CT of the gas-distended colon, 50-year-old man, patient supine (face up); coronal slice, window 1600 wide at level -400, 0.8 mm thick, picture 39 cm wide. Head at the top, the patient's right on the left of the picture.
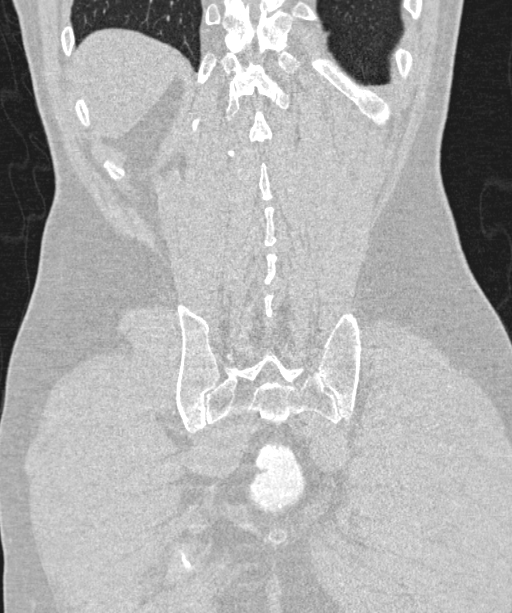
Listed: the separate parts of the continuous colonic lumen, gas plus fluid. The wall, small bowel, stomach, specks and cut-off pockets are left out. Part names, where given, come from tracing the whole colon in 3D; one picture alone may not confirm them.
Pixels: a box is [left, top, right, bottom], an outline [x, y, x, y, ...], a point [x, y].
The open lumen of the colon shows in one place.
Rectum, near the midline, at [250, 444, 304, 510]: 3.3 cm wide, filled with fluid, tagged bright, near 360 HU.